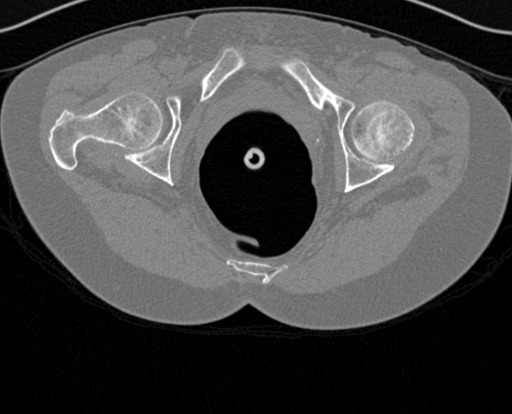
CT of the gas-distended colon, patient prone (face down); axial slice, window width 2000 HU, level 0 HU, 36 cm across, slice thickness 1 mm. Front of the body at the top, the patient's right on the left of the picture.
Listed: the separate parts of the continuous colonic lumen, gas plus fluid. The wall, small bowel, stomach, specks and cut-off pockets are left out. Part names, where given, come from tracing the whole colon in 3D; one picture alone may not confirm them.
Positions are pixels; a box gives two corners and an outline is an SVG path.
The slice lies about 13 cm below the top of the iliac crests. The open lumen of the colon shows in one place.
| Part | Side | Place | Width | Content |
| --- | --- | --- | --- | --- |
| rectum | across the midline | x1=200 y1=112 x2=316 y2=256 (less an island that is not lumen, at outline M252 145L258 146L264 152L266 157L263 166L259 170L255 171L248 169L242 161L243 155L247 149Z) | 5.5 cm | gas, with bright residue at its wall |